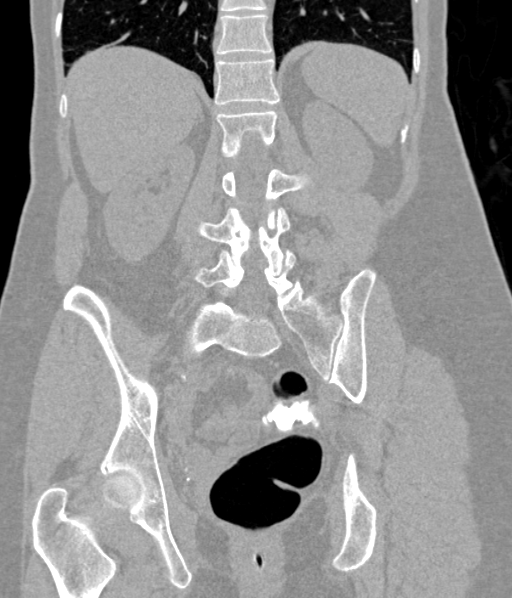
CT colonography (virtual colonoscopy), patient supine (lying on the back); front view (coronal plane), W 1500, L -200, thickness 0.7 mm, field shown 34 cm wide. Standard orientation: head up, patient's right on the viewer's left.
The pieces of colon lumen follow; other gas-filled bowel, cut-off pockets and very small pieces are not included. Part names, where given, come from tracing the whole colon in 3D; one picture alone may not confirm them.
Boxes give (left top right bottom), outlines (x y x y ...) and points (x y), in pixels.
3 separate pieces of colon lumen.
1. Rectum, across the midline: outline (293 436 317 442 321 452 312 482 296 486 271 478 280 489 297 493 299 501 294 511 277 522 255 528 217 516 210 493 220 476 241 458); 3.9 cm wide; filled with gas.
2. Sigmoid colon, near the midline: outline (305 401 308 402 307 404 311 408 316 419 316 426 312 422 303 423 300 418 298 420 295 418 291 428 285 430 279 428 274 420 266 423 262 421 263 417 266 416 277 404 289 407 294 402); 1.3 cm wide; filled with fluid, tagged bright, near 1000 HU.
3. Sigmoid colon, on the patient's left: (280 372 306 394); 1.4 cm wide; no fluid.